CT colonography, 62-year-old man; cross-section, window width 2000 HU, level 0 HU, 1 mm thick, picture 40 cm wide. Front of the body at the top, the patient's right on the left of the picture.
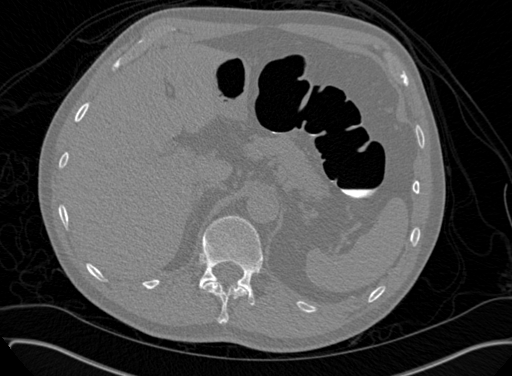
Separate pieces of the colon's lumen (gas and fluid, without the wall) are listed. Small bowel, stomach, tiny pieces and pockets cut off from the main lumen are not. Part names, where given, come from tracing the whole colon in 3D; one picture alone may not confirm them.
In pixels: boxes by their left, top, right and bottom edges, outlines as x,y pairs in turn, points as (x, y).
Position: supine, as the fluid layers on the back side.
The slice lies about 17 cm above the iliac crests. The open lumen of the colon shows in one place.
Left colic (splenic) flexure running into the transverse colon, on the patient's left, at outline (294,55,303,61,302,73,296,80,308,83,297,111,306,106,315,86,318,93,328,86,334,87,343,92,343,101,350,101,360,116,358,123,344,130,361,127,368,136,356,151,364,152,371,142,382,147,383,175,371,194,351,196,341,190,337,177,328,176,323,165,326,159,315,143,317,137,327,133,325,129,309,132,305,129,307,120,303,119,300,127,276,131,259,121,255,107,263,69,272,61): 3.4 cm wide, a little fluid, tagged (1020 HU), up to 9 mm deep, fluid at (l=341, t=187, r=376, b=197).